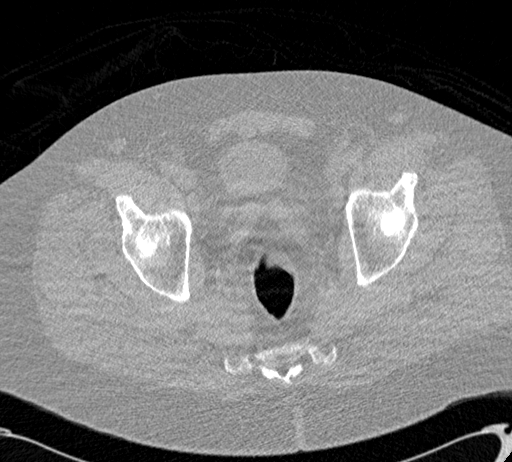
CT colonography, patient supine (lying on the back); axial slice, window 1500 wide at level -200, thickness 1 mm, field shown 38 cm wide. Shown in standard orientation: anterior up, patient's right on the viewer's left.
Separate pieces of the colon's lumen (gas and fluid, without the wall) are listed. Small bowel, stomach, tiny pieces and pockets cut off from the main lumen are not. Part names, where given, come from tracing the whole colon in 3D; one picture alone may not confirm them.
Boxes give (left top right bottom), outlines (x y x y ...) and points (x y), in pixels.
Level: about 12 cm below the iliac crests. Colon lumen: one piece.
Rectum, near the midline, at (255 263 292 317): 2.6 cm wide, filled with gas.